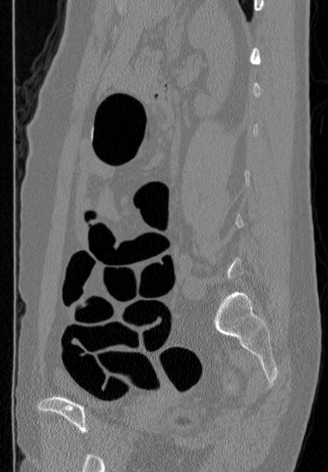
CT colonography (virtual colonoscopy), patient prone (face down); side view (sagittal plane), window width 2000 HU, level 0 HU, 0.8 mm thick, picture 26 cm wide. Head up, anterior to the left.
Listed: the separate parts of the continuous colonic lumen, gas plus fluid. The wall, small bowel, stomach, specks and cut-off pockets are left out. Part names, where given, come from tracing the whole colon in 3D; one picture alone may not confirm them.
Pixels: a box is [left, top, right, bottom], an outline [x, y, x, y, ...], a point [x, y].
The plane lies 3 cm left of the midline. The open lumen of the colon shows in 3 places.
Transverse colon at [93, 93, 145, 165]: 3.9 cm wide, gas-filled, no fluid. Sigmoid colon at outline [110, 351, 134, 352, 145, 356, 150, 363, 158, 385, 153, 388, 144, 388, 135, 384, 129, 374, 110, 371, 103, 365, 98, 356, 99, 354]: 1.9 cm wide, gas-filled, no fluid. Sigmoid colon at [160, 347, 201, 390]: 2.7 cm wide, gas only.